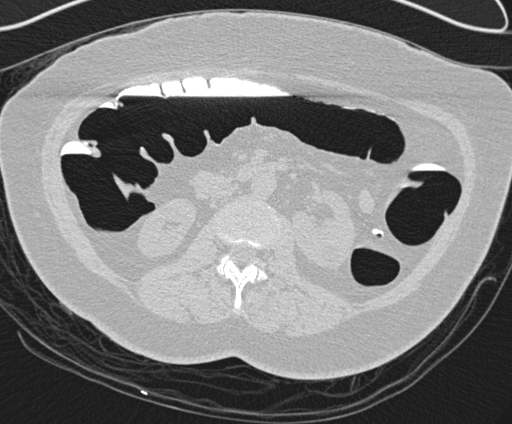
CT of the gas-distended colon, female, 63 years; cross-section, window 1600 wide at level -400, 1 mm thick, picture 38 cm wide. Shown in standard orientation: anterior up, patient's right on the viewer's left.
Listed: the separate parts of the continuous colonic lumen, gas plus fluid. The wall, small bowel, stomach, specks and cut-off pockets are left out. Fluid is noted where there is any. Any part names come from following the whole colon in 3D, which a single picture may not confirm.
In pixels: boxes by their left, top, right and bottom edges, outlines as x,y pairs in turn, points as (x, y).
Patient prone (lying on the front): fluid settles along the front wall.
Height: about 6 cm above the iliac crests. Colon lumen: 3 pieces.
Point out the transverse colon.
Transverse colon running into the right colic (hepatic) flexure, across the midline, outline (191,77,236,78,290,97,383,116,398,127,402,151,381,162,370,157,371,147,364,158,327,150,253,115,219,142,204,128,206,143,191,156,163,131,173,155,169,162,138,148,156,169,151,183,144,188,111,173,127,201,140,194,154,208,121,230,91,226,64,177,64,146,83,143,99,158,98,141,79,136,90,114,123,107,119,95,128,88), 4.3 cm wide, fluid fills about 15%, tagged (840 HU), up to 17 mm deep, fluid at (l=119, t=77, r=289, b=99) and (l=62, t=142, r=89, b=155); on the patient's left, outline (425,164,441,167,454,177,460,192,452,210,449,213,443,210,443,219,434,233,423,242,408,244,394,235,387,223,386,213,403,189,416,189,424,183,421,179,411,179,409,174,415,167), 3.9 cm wide, about 5% fluid, tagged (1020 HU), up to 6 mm deep, fluid at (l=414, t=164, r=443, b=171).
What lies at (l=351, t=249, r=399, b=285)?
Descending colon, 2.5 cm wide.
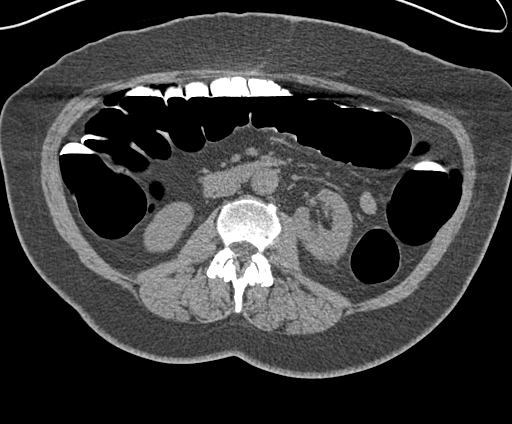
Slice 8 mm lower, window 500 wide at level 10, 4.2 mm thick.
The open lumen of the colon shows in 4 places.
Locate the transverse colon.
Transverse colon running into the right colic (hepatic) flexure, across the midline, outline (234,77,270,81,303,101,381,113,406,128,408,148,383,167,345,161,301,143,294,132,256,126,251,109,245,123,217,139,209,139,200,124,198,148,185,149,168,130,155,127,168,146,165,157,152,156,129,139,126,146,145,159,139,166,82,140,90,135,111,141,89,131,88,124,108,109,128,117,121,103,137,88,184,92,190,84,209,87), 4.0 cm wide, 15% of it is fluid, tagged (860 HU), up to 19 mm deep, fluid at (l=128, t=77, r=291, b=101) and (l=82, t=135, r=94, b=140); on the patient's left, (l=388, t=163, r=460, b=243), 4.3 cm wide, about 5% fluid, tagged (980 HU), up to 8 mm deep, fluid at (l=414, t=163, r=443, b=172).
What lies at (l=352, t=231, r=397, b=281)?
Descending colon, 3.3 cm wide.
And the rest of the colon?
Right colic (hepatic) flexure, on the patient's right, outline (71,143,81,143,111,173,130,179,142,192,145,210,124,234,102,235,82,214,77,196,80,181,69,186,61,168,61,152), 4.4 cm wide, 5% of it is fluid, tagged bright, near 1120 HU, up to 10 mm deep, fluid at (l=61, t=143, r=90, b=155).
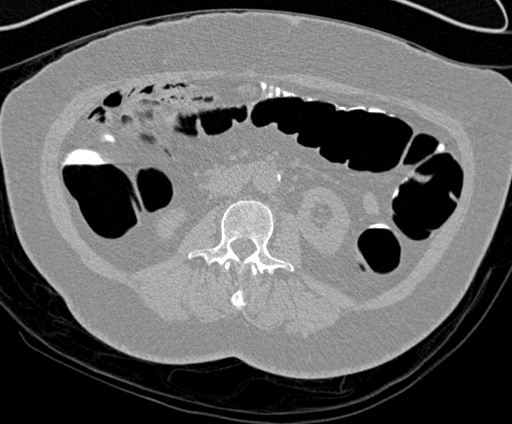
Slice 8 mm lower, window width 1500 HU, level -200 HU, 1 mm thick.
The open lumen of the colon shows in 8 places.
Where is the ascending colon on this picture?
On the patient's right, outline (75,150,96,153,129,181,139,208,130,194,136,221,121,235,106,237,98,234,65,184,64,163,69,153), 4.0 cm wide, about 10% fluid, tagged (990 HU), up to 13 mm deep, fluid at (l=64, t=150, r=109, b=166).
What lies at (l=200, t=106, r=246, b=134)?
Transverse colon, 1.7 cm wide.
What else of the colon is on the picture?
Cecum-ascending junction, on the patient's right, (l=137, t=169, r=171, b=211), 2.3 cm wide.
Transverse colon near the right colic (hepatic) flexure, on the patient's right, (l=178, t=115, r=196, b=134), 1.0 cm wide.
Transverse colon, on the patient's left, outline (264,85,293,93,303,102,331,104,335,111,356,106,381,109,386,116,390,114,404,122,411,134,397,163,389,169,355,169,348,165,348,158,343,162,331,161,320,153,319,145,298,142,297,131,286,133,276,121,254,124,251,114,263,101), 4.4 cm wide, about 5% fluid, contrast-tagged, about 300 HU, up to 13 mm deep, fluid at (l=262, t=85, r=296, b=101), (l=357, t=106, r=385, b=114) and (l=339, t=107, r=355, b=111).
Descending colon, on the patient's left, (l=358, t=224, r=399, b=272), 2.7 cm wide, fluid fills about 5%, contrast-tagged, about 700 HU, up to 4 mm deep, fluid at (l=369, t=224, r=388, b=229).
Transverse colon, on the patient's left, outline (439,154,449,154,461,170,459,195,457,197,449,190,448,197,455,203,451,213,438,227,428,228,426,237,411,238,393,219,396,214,393,200,399,195,400,186,411,179,420,184,428,182,433,174,424,174,416,169), 3.5 cm wide, gas, with bright residue at its wall.
Transverse colon, on the patient's left, outline (420,134,424,134,434,138,437,142,435,148,432,152,414,163,404,163,404,160,413,140), 1.6 cm wide.